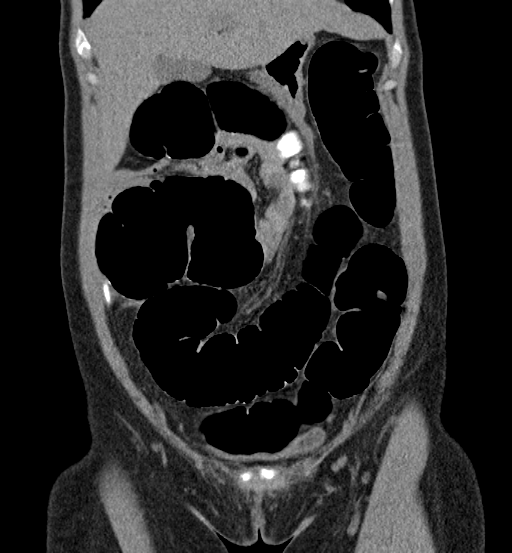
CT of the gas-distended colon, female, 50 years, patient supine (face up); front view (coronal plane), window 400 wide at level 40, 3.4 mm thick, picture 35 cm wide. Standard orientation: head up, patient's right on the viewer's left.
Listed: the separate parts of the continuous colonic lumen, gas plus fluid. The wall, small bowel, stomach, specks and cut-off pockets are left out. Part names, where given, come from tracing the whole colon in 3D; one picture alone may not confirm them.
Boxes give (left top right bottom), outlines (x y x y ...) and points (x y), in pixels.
10 separate pieces of colon lumen.
1. Cecum near the ascending colon, on the patient's right: (97 177 261 296); 4.6 cm wide; gas only.
2. Hepatic flexure, on the patient's right: (132 83 213 157); 3.8 cm wide; no fluid.
3. Transverse colon, across the midline: (134 285 327 406); 3.9 cm wide; gas only.
4. Transverse colon near the hepatic flexure, near the midline: (208 84 281 135); 2.9 cm wide; no fluid.
5. Sigmoid colon, near the midline: (208 402 298 451); 2.9 cm wide; filled with gas.
6. Transverse colon, on the patient's left: outline (289 133 294 133 297 136 299 142 299 150 297 152 297 156 300 162 295 166 290 166 288 163 288 161 291 160 292 157 284 156 277 147 277 143 279 140 283 136 288 135); 1.4 cm wide; fluid for the most part.
7. Transverse colon, on the patient's left: (292 170 310 188); 1.1 cm wide; about 90% fluid, contrast-tagged, about 570 HU, fluid at (292 170 309 188).
8. Sigmoid colon, on the patient's left: outline (369 245 386 248 402 262 406 283 400 302 379 287 371 290 377 302 399 309 397 326 384 357 363 388 345 397 337 397 327 388 328 409 319 417 304 416 301 393 305 384 312 382 306 375 309 362 326 343 332 343 342 353 345 349 338 336 341 316 366 311 363 305 340 308 336 297 339 279 349 270 351 260); 3.3 cm wide; gas only.
9. Transverse colon, on the patient's left: outline (337 208 346 208 353 214 358 225 358 233 347 248 347 252 335 263 327 286 320 287 307 277 307 265 313 259 314 248 321 247 317 239 319 220 324 214); 2.6 cm wide; gas-filled, no fluid.
10. Left colic (splenic) flexure running into the transverse colon, on the patient's left: outline (331 43 347 44 375 59 372 70 367 64 354 73 370 77 371 88 362 92 373 92 376 98 377 110 368 111 364 119 378 115 388 136 383 145 388 149 393 197 390 216 384 224 367 221 356 209 351 199 352 186 370 177 348 178 324 141 311 104 310 67 318 50); 3.6 cm wide; filled with gas.